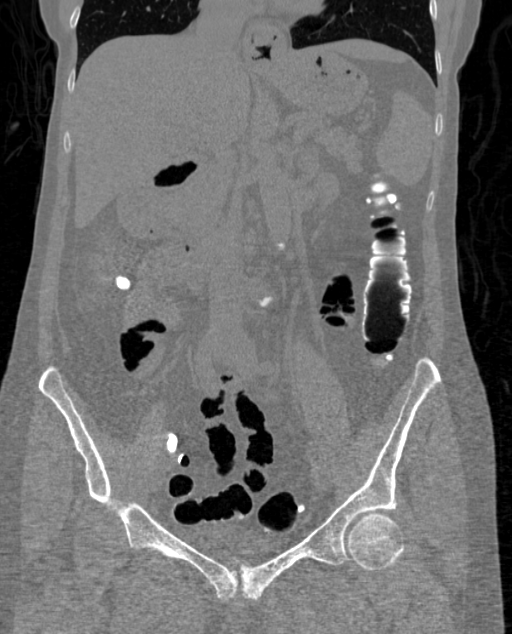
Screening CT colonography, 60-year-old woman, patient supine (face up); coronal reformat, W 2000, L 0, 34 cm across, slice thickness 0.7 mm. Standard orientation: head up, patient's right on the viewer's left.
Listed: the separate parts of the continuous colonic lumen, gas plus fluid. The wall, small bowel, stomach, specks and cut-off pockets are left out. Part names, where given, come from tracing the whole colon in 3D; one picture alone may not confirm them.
Positions are pixels; a box gives two corners and an outline is an SVG path.
The open lumen of the colon shows in 7 places.
Ascending colon, on the patient's right, at x1=115 y1=275 x2=128 y2=286: 0.7 cm wide, fluid-filled, almost no gas, tagged bright, near 1660 HU. Sigmoid colon, near the midline, at x1=259 y1=492 x2=296 y2=529: 1.8 cm wide, gas-filled, no fluid. Descending colon near the sigmoid colon, on the patient's left, at x1=364 y1=229 x2=410 y2=352: 2.9 cm wide, both gas and fluid. Descending colon, on the patient's left, at x1=368 y1=194 x2=396 y2=204: 0.6 cm wide, fluid-filled, almost no gas, contrast-tagged, about 810 HU. Descending colon, on the patient's left, at x1=371 y1=182 x2=386 y2=192: 0.6 cm wide, filled with fluid, tagged bright, near 1010 HU. Descending colon, on the patient's left, at x1=373 y1=218 x2=391 y2=226: 0.5 cm wide, filled with gas. Junction of the sigmoid and descending colon, on the patient's left, at x1=373 y1=354 x2=394 y2=364: 0.6 cm wide, fluid for the most part.